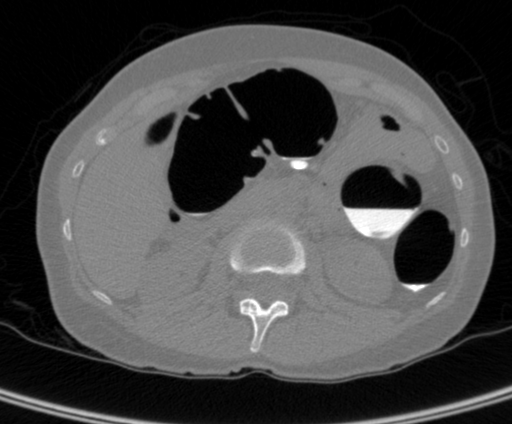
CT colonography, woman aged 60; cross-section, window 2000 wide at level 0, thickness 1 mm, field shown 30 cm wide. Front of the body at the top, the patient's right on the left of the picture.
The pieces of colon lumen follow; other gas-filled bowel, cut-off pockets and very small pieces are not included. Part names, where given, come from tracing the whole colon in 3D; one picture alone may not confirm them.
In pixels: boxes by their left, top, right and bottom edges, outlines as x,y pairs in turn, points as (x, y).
Position: supine (lying on the back), as the fluid layers on the posterior side.
Height: about 9 cm above the top of the iliac crests. The open lumen of the colon shows in 3 places.
| Part | Side | Place | Width | Content |
| --- | --- | --- | --- | --- |
| transverse colon running into the hepatic flexure | across the midline | outline (284,69,296,70,319,82,334,108,336,120,332,131,327,139,320,136,316,140,320,148,308,165,301,169,292,167,281,158,273,142,263,137,261,143,268,153,257,144,249,155,262,158,264,163,254,175,242,176,242,185,235,193,200,215,181,208,173,196,169,170,185,117,201,117,190,107,203,96,210,100,211,93,223,89,237,113,248,120,247,111,229,86,267,70) | 4.4 cm | under 5% fluid, tagged bright, near 760 HU, up to 9 mm deep, fluid at (l=281, t=155, r=312, b=169) |
| transverse colon | on the patient's left | (l=342, t=166, r=420, b=239) | 3.6 cm | 40% of it is fluid, tagged (910 HU), up to 21 mm deep, fluid at (l=344, t=204, r=415, b=239) |
| descending colon | on the patient's left | (l=395, t=211, r=453, b=290) | 3.1 cm | about 5% fluid, contrast-tagged, about 810 HU, up to 6 mm deep, fluid at (l=402, t=281, r=428, b=290) |